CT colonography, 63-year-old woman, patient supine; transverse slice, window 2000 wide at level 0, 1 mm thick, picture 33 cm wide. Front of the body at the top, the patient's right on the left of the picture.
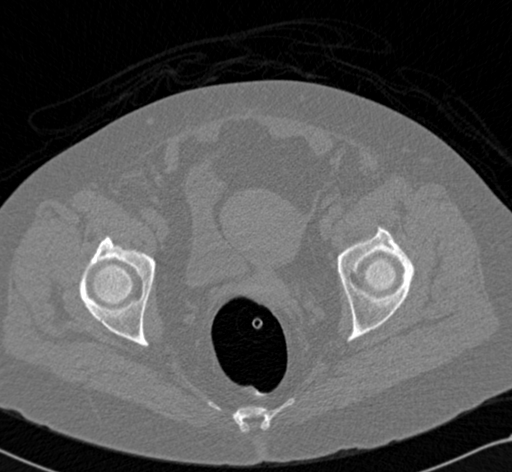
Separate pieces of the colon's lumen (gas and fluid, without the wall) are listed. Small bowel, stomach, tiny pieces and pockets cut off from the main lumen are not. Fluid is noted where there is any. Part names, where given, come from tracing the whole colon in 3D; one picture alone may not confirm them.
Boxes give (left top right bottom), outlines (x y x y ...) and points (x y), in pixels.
Height: about 12 cm below the top of the iliac crests. One piece of colon lumen.
Rectum near the sigmoid colon, near the midline, at (212 298 286 391): 4.5 cm wide.
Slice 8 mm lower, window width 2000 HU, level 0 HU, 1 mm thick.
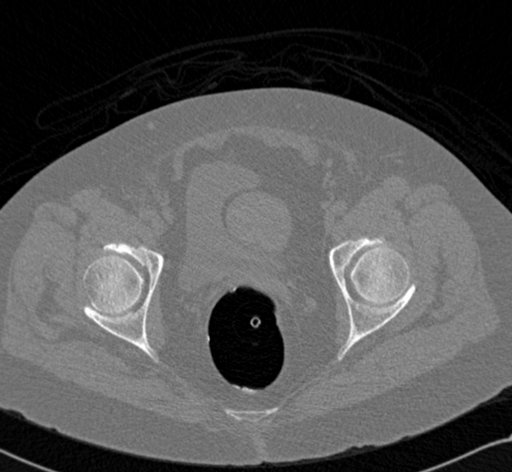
The open lumen of the colon shows in one place.
Rectum near the sigmoid colon, near the midline, at (209 288 283 387): 4.6 cm wide, gas-filled; some tagged residue lies along the wall.
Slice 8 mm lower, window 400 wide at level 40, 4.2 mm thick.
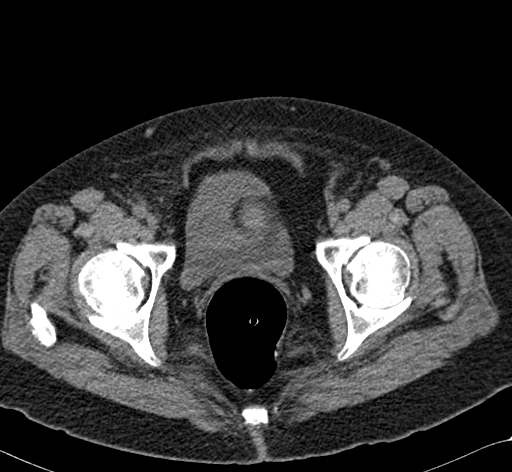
Colon lumen: one piece.
Rectum near the sigmoid colon, near the midline, at (207 281 285 386): 4.8 cm wide.